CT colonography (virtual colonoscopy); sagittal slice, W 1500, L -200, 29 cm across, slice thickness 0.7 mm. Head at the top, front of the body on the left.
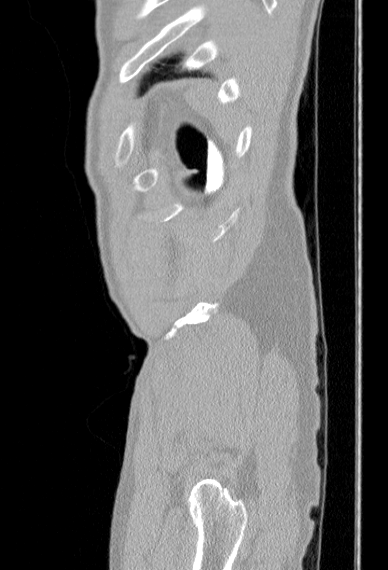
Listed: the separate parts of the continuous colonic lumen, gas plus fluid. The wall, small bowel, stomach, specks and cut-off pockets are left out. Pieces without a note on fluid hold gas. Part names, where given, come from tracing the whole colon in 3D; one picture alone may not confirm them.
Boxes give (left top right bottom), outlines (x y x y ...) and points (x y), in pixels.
The fluid lies against the posterior wall of the bowel, so the patient is supine.
The plane lies 13 cm left of the midline. Colon lumen: one piece.
| Part | Place | Width | Content |
| --- | --- | --- | --- |
| descending colon | outline (184 126 189 126 195 129 205 138 206 142 210 141 220 155 222 174 221 182 216 189 208 191 205 184 202 185 195 182 195 186 192 180 190 183 192 178 197 175 200 170 196 167 190 168 182 161 177 147 177 139 179 129) | 2.3 cm | 35% of it is fluid, contrast-tagged, about 1120 HU, up to 13 mm deep, fluid at (205 141 222 191) |